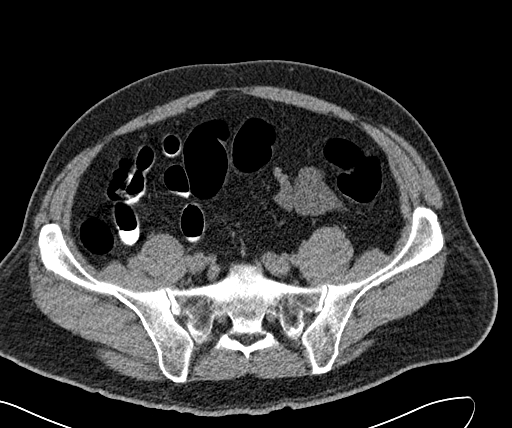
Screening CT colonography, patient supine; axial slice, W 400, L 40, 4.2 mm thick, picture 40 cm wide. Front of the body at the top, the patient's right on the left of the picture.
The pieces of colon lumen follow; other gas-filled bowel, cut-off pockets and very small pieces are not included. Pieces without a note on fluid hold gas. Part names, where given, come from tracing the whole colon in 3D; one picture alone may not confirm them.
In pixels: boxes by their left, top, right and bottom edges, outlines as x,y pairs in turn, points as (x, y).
The slice lies about 5 cm below the iliac crests. Colon lumen: 5 pieces.
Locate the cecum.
On the patient's right, (l=82, t=222, r=111, b=251), 1.9 cm wide.
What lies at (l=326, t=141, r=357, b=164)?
Sigmoid colon, 1.7 cm wide.
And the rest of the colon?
Sigmoid colon, on the patient's right, (l=185, t=125, r=226, b=196), 3.1 cm wide.
Sigmoid colon, near the midline, (l=234, t=121, r=271, b=170), 2.8 cm wide.
Sigmoid colon, on the patient's left, outline (371,161,376,164,379,176,379,186,373,195,368,199,358,200,343,192,338,182,340,177,342,175,346,175,351,178,357,177,361,174,360,170,363,171,373,164), 1.9 cm wide.